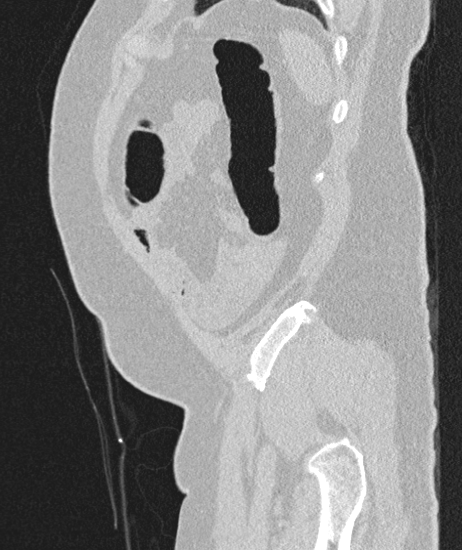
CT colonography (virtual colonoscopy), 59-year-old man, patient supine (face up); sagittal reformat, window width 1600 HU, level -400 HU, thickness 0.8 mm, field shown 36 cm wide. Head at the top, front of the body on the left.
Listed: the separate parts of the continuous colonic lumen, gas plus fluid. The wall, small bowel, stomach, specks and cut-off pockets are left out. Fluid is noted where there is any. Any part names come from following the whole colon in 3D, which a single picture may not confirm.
Positions are pixels; a box gives two corners and an outline is an SVG path.
The plane lies 13 cm left of the midline. Colon lumen: 2 pieces.
Transverse colon at x1=126 y1=131 x2=163 y2=201: 2.8 cm wide. Descending colon running into the left colic (splenic) flexure at outline M220 40L250 45L262 60L258 69L268 75L266 88L271 93L275 140L273 164L267 169L272 173L277 196L278 221L267 234H257L251 227L228 171L233 156L231 118L223 100L216 70L219 59L214 52Z: 3.6 cm wide.